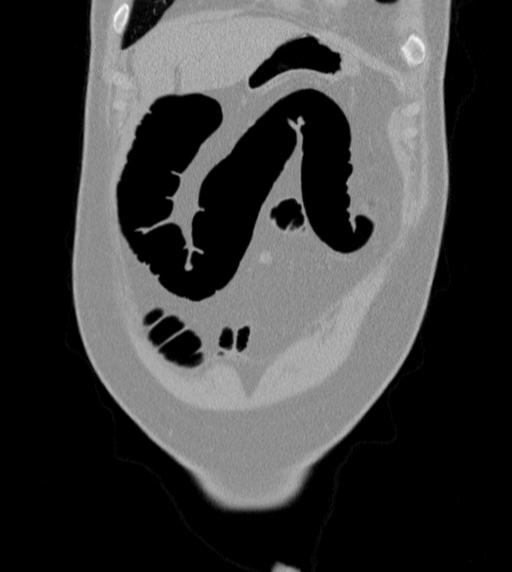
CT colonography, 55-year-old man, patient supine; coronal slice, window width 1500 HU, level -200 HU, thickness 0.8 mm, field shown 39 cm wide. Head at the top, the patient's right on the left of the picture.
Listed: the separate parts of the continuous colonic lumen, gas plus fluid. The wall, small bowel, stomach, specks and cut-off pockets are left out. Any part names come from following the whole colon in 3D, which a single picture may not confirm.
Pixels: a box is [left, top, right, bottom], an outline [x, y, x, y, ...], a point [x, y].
The open lumen of the colon shows in 4 places.
| Part | Side | Place | Width | Content |
| --- | --- | --- | --- | --- |
| transverse colon near the hepatic flexure | across the midline | outline [307, 89, 328, 97, 347, 122, 351, 172, 345, 210, 353, 233, 357, 216, 369, 220, 365, 242, 337, 250, 312, 227, 302, 192, 306, 123, 299, 114, 295, 121, 286, 119, 295, 144, 260, 204, 230, 279, 199, 300, 169, 290, 134, 252, 118, 207, 118, 184, 151, 106, 166, 96, 201, 94, 220, 107, 217, 127, 181, 172, 170, 171, 178, 185, 164, 197, 172, 202, 169, 214, 133, 230, 144, 235, 169, 224, 178, 227, 186, 250, 183, 268, 190, 271, 193, 252, 204, 253, 192, 234, 194, 216, 205, 211, 199, 204, 203, 181, 270, 108] | 4.6 cm | gas-filled, no fluid |
| cecum-ascending junction | on the patient's right | [146, 310, 161, 323] | 0.7 cm | filled with gas |
| cecum near the ascending colon | on the patient's right | outline [170, 317, 174, 317, 182, 324, 182, 326, 161, 342, 154, 342, 150, 337, 152, 329, 164, 319] | 1.3 cm | filled with gas |
| cecum | on the patient's right | outline [187, 330, 199, 340, 199, 346, 193, 353, 195, 355, 200, 354, 200, 357, 193, 364, 180, 363, 175, 359, 170, 359, 160, 350, 162, 346] | 1.9 cm | gas only |